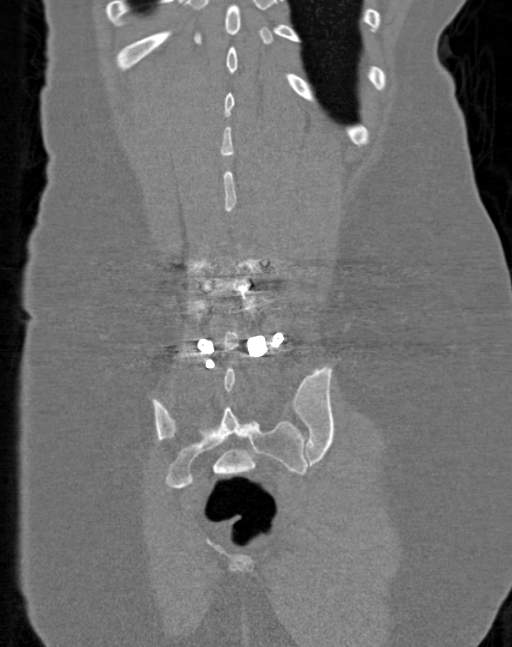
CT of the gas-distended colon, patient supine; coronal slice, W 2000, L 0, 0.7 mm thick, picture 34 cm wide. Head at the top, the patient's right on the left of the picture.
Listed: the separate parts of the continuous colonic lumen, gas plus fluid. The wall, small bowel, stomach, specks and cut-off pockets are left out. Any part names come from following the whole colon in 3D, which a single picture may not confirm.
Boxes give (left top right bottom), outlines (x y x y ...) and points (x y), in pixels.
One piece of colon lumen.
1. Loop of colon, near the midline: outline (233 478 244 478 256 484 274 503 274 512 267 529 259 530 243 544 234 541 233 533 236 531 233 525 242 518 241 514 235 513 219 520 210 519 206 514 207 503 215 486 222 480); 2.4 cm wide; no fluid.